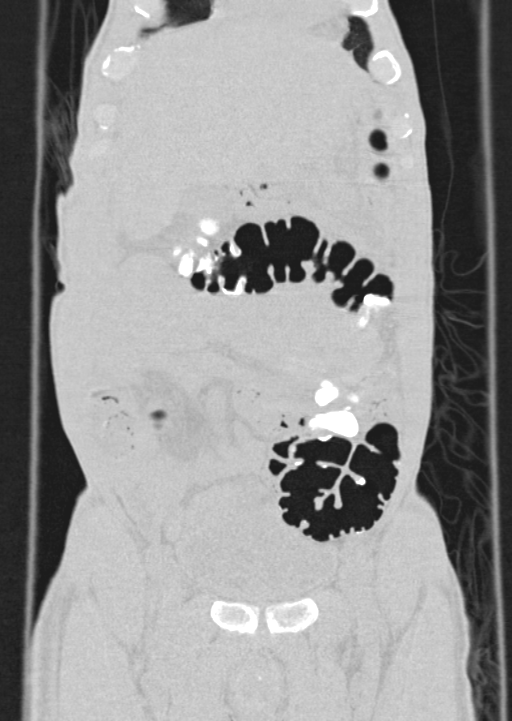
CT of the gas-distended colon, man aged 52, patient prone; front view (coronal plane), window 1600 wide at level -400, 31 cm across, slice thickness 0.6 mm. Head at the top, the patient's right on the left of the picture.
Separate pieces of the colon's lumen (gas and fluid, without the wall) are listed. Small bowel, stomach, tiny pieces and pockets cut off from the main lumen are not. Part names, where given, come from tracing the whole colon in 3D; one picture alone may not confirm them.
Positions are pixels; a box gives two corners and an outline is an SVG path.
9 separate pieces of colon lumen.
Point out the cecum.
On the patient's right, x1=93 y1=398 x2=167 y2=466, 3.3 cm wide, fluid-filled, almost no gas, not tagged, about 40 HU.
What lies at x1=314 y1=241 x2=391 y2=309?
Transverse colon, 1.4 cm wide, about 5% fluid, contrast-tagged, about 860 HU, fluid at x1=364 y1=295 x2=386 y2=304.
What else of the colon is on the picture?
Transverse colon near the hepatic flexure, on the patient's right, x1=180 y1=256 x2=191 y2=274, 0.7 cm wide, fluid-filled, almost no gas, tagged bright, near 950 HU.
Transverse colon near the hepatic flexure, near the midline, outline M297 216L311 222L318 232L312 257L299 262L304 271L300 281H291L287 264L283 269L284 281H277L270 262L266 273L272 285L265 291L253 287L246 291V278L237 283L238 292L225 291V277L216 282V291L208 290L212 281H204L202 288L193 285L191 279L199 271L202 259L222 253L225 243L242 251L235 236L245 224L258 226L263 243L268 246L266 224L283 220L290 229L291 219Z, 2.2 cm wide, about 5% fluid, tagged (410 HU), fluid at x1=228 y1=246 x2=241 y2=258 and x1=225 y1=274 x2=246 y2=292.
Hepatic flexure, near the midline, x1=199 y1=219 x2=216 y2=232, 0.8 cm wide, fluid-filled, almost no gas, tagged (490 HU).
Sigmoid colon, on the patient's left, outline M378 424L395 430L398 457L391 460L397 471L389 497L376 494L381 513L371 526L341 528L337 536L330 532L318 540L305 534L307 519L298 526L286 522L289 510L279 503L291 493L283 491L281 481L305 461L295 457L297 446L333 437L350 443L344 463L314 462L338 468L339 474L330 488L317 489L322 494L312 499L313 509L321 510L332 494V506L339 510L343 478L361 486L367 481L350 468L357 447L382 453L366 440Z, 2.1 cm wide, gas, with bright residue at its wall.
Sigmoid colon, on the patient's left, outline M333 412L350 413L356 421V432L351 436H346L345 434L332 431L331 429L324 427L323 425L311 423L316 417L320 415H327L328 413Z, 1.4 cm wide, filled with fluid, tagged (1150 HU).
Sigmoid colon, on the patient's left, x1=316 y1=387 x2=335 y2=403, 0.8 cm wide, fluid-filled, almost no gas, contrast-tagged, about 1310 HU.
Splenic flexure, on the patient's left, x1=371 y1=132 x2=385 y2=149, 0.8 cm wide, filled with gas.